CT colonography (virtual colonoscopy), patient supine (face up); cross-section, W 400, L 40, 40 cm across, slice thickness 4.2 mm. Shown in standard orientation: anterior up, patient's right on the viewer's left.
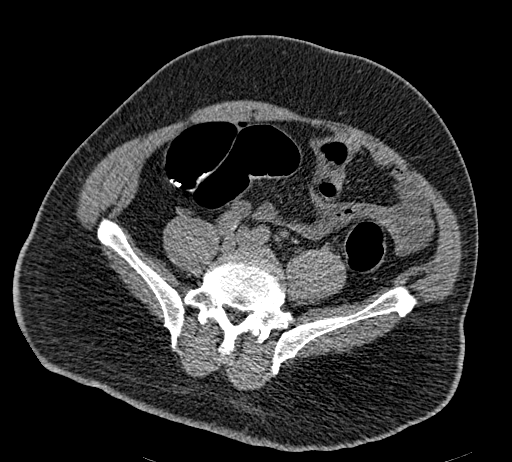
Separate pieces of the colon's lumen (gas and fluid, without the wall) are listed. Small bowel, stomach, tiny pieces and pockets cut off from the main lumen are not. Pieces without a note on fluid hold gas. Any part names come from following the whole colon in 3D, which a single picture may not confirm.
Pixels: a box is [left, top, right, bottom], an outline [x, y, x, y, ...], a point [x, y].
Level: about 2 cm below the iliac crests. The open lumen of the colon shows in 3 places.
| Part | Side | Place | Width | Content |
| --- | --- | --- | --- | --- |
| cecum | on the patient's right | outline [221, 123, 234, 128, 234, 134, 222, 156, 209, 169, 195, 175, 191, 186, 174, 185, 175, 178, 168, 167, 168, 156, 174, 142, 193, 128] | 3.4 cm | a little fluid, tagged bright, near 1340 HU, up to 6 mm deep, fluid at [173, 179, 181, 186] |
| sigmoid colon | across the midline | outline [257, 126, 271, 127, 292, 143, 298, 155, 295, 167, 285, 174, 270, 174, 268, 170, 262, 174, 247, 171, 246, 185, 232, 197, 217, 205, 202, 203, 198, 193, 203, 184, 230, 156, 240, 133] | 3.6 cm | gas |
| junction of the sigmoid and descending colon | on the patient's left | [347, 223, 382, 268] | 2.4 cm | gas |